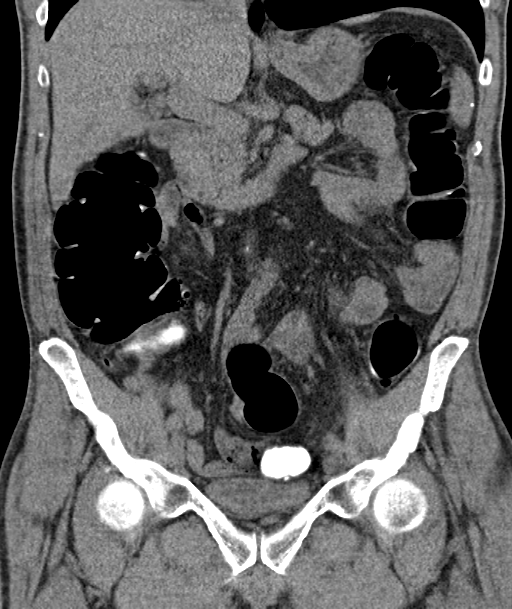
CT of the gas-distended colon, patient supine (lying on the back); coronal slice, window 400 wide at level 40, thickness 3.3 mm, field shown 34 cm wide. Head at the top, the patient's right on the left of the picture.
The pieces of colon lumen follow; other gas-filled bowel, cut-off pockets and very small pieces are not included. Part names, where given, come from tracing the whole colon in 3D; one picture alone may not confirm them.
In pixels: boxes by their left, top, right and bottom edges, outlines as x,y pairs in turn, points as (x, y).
Colon lumen: 8 pieces.
1. Ascending colon near the cecum, on the patient's right: outline (113,155,132,155,154,175,151,184,132,179,153,199,152,204,137,201,138,212,154,210,160,227,155,244,145,240,146,250,136,248,131,260,144,264,155,257,165,272,145,300,154,304,168,284,178,286,166,309,121,338,103,341,94,335,101,316,80,326,65,310,60,284,77,276,58,274,57,257,81,243,61,245,56,222,63,207,89,201,88,195,74,193,80,176,106,176,101,164); 4.3 cm wide; gas, with bright residue at its wall.
2. Sigmoid colon, near the midline: outline (248,346,259,349,265,355,268,361,265,374,280,378,293,396,293,417,276,429,259,429,250,423,245,412,247,399,234,386,229,368,230,357,236,349); 3.1 cm wide; gas only.
3. Sigmoid colon, near the midline: (l=262, t=446, r=309, b=477); 1.9 cm wide; fluid-filled, almost no gas, tagged (790 HU).
4. Splenic flexure, on the patient's left: outline (392,36,410,39,409,50,416,44,423,44,431,50,436,64,433,73,438,76,438,84,422,101,427,102,443,94,443,101,437,107,412,107,407,104,398,93,401,88,390,86,393,76,390,72,386,73,384,86,375,86,366,78,367,64,374,50); 2.7 cm wide; gas only.
5. Sigmoid-descending junction, on the patient's left: (l=371, t=323, r=412, b=373); 2.3 cm wide; filled with gas.
6. Descending colon, on the patient's left: (l=408, t=202, r=464, b=237); 2.2 cm wide; gas only.
7. Descending colon, on the patient's left: (l=411, t=135, r=461, b=192); 2.5 cm wide; gas only.
8. Descending colon near the splenic flexure, on the patient's left: (l=413, t=115, r=440, b=130); 0.9 cm wide; no fluid.